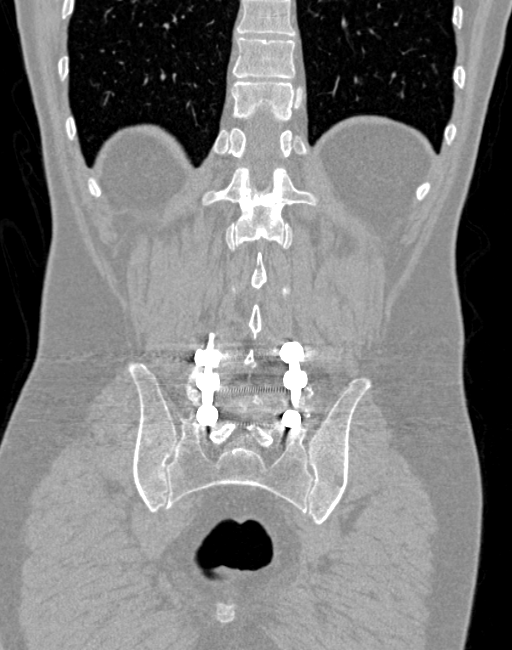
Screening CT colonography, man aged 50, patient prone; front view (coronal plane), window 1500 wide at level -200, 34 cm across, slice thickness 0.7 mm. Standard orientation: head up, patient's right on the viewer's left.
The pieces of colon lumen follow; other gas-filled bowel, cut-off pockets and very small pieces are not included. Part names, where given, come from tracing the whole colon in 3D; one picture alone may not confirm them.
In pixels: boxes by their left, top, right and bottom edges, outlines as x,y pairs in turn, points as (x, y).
One piece of colon lumen.
1. Rectum, near the midline: (l=197, t=520, r=271, b=575); 3.0 cm wide; gas only.